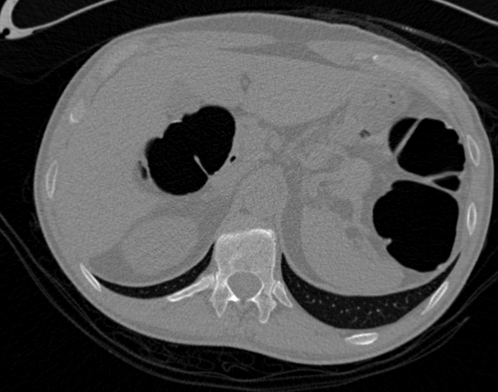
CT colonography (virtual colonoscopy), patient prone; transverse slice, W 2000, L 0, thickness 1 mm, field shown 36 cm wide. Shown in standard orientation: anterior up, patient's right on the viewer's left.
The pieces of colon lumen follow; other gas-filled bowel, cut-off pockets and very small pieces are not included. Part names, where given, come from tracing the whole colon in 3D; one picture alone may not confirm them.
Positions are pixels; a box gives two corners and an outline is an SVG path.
Level: about 13 cm above the iliac crests. Colon lumen: 5 pieces.
1. Transverse colon running into the hepatic flexure, on the patient's right: x1=147 y1=107 x2=234 y2=194; 3.5 cm wide; no fluid.
2. Descending colon running into the left colic (splenic) flexure, on the patient's left: x1=373 y1=181 x2=457 y2=271; 5.1 cm wide; gas-filled, no fluid.
3. Left colic (splenic) flexure running into the transverse colon, on the patient's left: outline M409 118L415 120L392 149L390 145L391 142L389 139L393 127L403 119Z; 0.9 cm wide; gas-filled, no fluid.
4. Left colic (splenic) flexure, on the patient's left: x1=398 y1=119 x2=464 y2=175; 3.5 cm wide; no fluid.
5. Left colic (splenic) flexure, on the patient's left: x1=435 y1=176 x2=458 y2=189; 0.9 cm wide; gas-filled, no fluid.